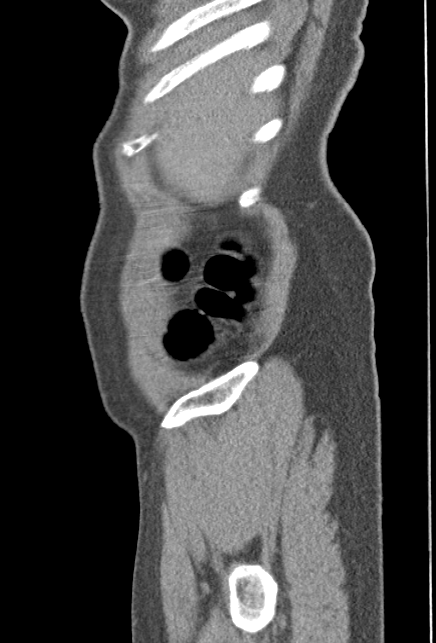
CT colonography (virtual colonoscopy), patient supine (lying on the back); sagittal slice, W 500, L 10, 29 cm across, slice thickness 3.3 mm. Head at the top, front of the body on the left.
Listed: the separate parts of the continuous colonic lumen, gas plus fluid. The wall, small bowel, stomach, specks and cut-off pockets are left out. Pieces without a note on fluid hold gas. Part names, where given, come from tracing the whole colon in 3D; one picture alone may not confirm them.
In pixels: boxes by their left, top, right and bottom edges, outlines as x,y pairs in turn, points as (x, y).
The plane lies 12 cm right of the midline. 3 separate pieces of colon lumen.
| Part | Place | Width |
| --- | --- | --- |
| ascending colon near the cecum | (l=168, t=313, r=209, b=356) | 2.3 cm |
| ascending colon | (l=198, t=290, r=232, b=314) | 1.4 cm |
| ascending colon | (l=206, t=257, r=243, b=288) | 1.9 cm |